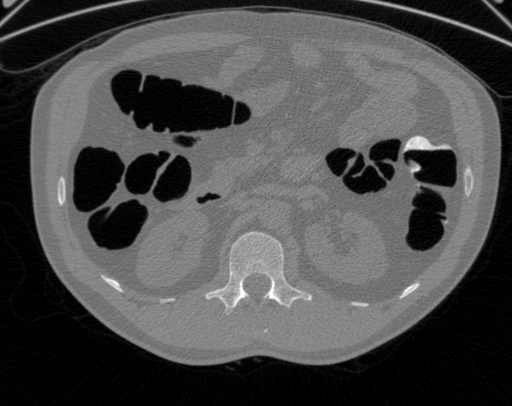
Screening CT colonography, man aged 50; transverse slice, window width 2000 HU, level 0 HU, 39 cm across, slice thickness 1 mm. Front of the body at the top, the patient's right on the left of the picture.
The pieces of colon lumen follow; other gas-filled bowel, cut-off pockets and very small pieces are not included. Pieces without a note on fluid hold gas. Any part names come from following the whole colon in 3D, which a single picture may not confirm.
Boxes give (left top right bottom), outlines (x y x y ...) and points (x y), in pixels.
Position: prone (face down), as the fluid layers on the anterior side.
Level: about 13 cm above the iliac crests. 6 separate pieces of colon lumen.
| Part | Side | Place | Width | Content |
| --- | --- | --- | --- | --- |
| right colic (hepatic) flexure | on the patient's right | (74 147 123 210) | 3.4 cm | gas |
| ascending colon near the right colic (hepatic) flexure | on the patient's right | (89 200 146 248) | 2.5 cm | gas |
| transverse colon | on the patient's right | (112 71 232 131) | 3.5 cm | gas |
| transverse colon | near the midline | (234 103 249 123) | 1.0 cm | gas |
| descending colon | on the patient's left | (405 136 455 185) | 2.5 cm | fluid fills about 25%, tagged (670 HU), up to 13 mm deep, fluid at (405 136 451 152) |
| descending colon | on the patient's left | (407 188 444 249) | 2.4 cm | gas |